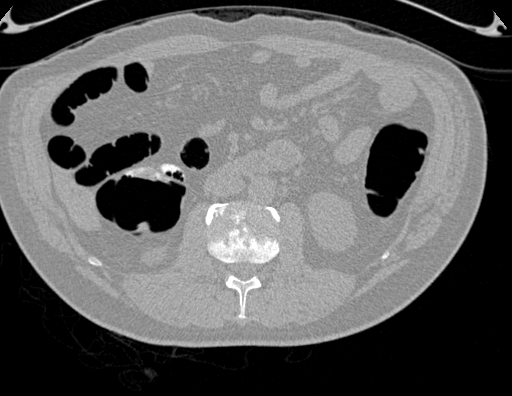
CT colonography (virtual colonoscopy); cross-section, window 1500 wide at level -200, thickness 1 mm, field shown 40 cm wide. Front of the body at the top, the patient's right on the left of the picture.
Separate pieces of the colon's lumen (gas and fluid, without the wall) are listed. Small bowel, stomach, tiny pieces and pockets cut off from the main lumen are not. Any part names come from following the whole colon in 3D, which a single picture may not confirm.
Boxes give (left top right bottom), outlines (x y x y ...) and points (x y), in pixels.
Position: prone, as the fluid layers on the front side.
Level: about 7 cm above the top of the iliac crests. 2 separate pieces of colon lumen.
| Part | Side | Place | Width | Content |
| --- | --- | --- | --- | --- |
| ascending colon near the right colic (hepatic) flexure | on the patient's right | (96 163 184 231) | 3.9 cm | about 15% fluid, tagged bright, near 200 HU, up to 16 mm deep, fluid at (129 163 180 182) |
| descending colon | on the patient's left | (365 124 426 216) | 3.8 cm | gas only |